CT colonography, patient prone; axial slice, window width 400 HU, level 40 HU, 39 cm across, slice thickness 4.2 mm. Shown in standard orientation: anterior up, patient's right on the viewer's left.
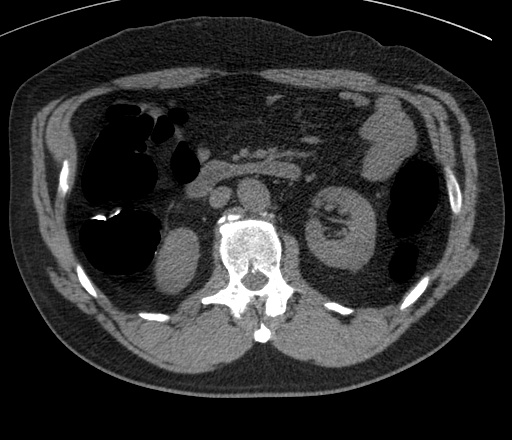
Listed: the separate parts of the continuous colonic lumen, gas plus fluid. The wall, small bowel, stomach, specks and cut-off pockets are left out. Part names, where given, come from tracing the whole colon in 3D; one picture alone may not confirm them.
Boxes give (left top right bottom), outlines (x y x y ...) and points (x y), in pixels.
Level: about 10 cm above the iliac crests. 5 separate pieces of colon lumen.
Loop of colon, on the patient's right, at (82 213 158 272): 4.0 cm wide, under 5% fluid, tagged bright, near 530 HU, up to 5 mm deep, fluid at (92 215 105 221). Loop of colon, on the patient's right, at (83 118 155 200): 4.0 cm wide, no fluid. Loop of colon, on the patient's left, at outline (392 208 398 209 405 216 415 221 418 225 416 228 408 232 396 230 390 218): 1.2 cm wide, filled with gas. Loop of colon, on the patient's left, at (392 164 436 218): 3.0 cm wide, no fluid. Loop of colon, on the patient's left, at (393 252 410 276): 1.2 cm wide, gas only.